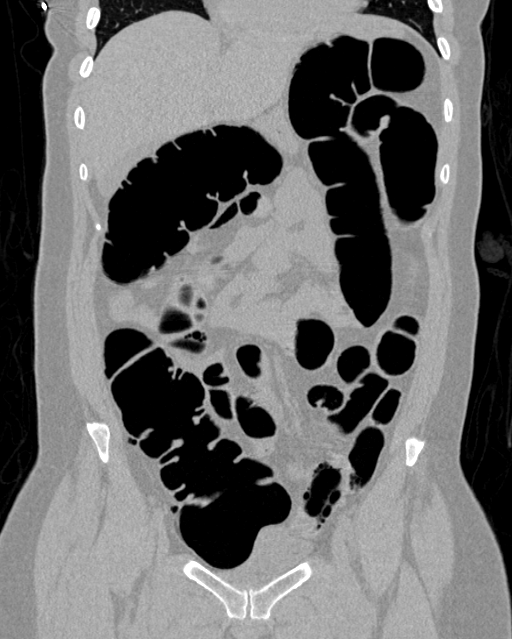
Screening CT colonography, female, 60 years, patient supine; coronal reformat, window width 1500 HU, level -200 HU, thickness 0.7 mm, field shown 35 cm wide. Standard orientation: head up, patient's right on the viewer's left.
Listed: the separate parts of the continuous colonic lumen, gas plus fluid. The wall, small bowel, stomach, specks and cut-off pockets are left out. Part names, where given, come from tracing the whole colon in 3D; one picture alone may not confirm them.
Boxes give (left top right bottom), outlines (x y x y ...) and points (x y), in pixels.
Colon lumen: 10 pieces.
1. Hepatic flexure running into the ascending colon, on the patient's right: outline (223 125 258 133 280 156 278 174 268 183 250 183 244 169 244 188 233 197 221 200 217 190 214 196 206 192 216 211 195 229 178 221 176 229 188 235 183 247 173 254 164 250 160 266 152 264 129 282 112 280 102 257 104 244 113 245 106 236 109 204 124 180 132 184 129 172 145 158 157 163 165 144 181 150 178 137 198 130 216 136 213 128); 4.8 cm wide; no fluid.
2. Ascending colon, on the patient's right: outline (126 328 142 333 150 341 150 344 130 356 108 377 105 373 107 367 105 361 106 339 112 332); 2.1 cm wide; filled with gas.
3. Stretch from the ascending colon to the cecum, on the patient's right: outline (157 348 170 358 173 381 180 369 178 381 188 372 202 386 201 404 193 410 203 410 192 423 207 416 218 429 206 448 223 439 236 443 240 453 232 462 247 459 269 468 274 479 266 484 280 485 289 497 286 517 261 526 247 558 233 567 209 564 180 529 184 506 202 509 222 492 196 496 191 491 177 499 186 484 167 487 161 469 172 462 161 460 184 440 173 438 165 451 148 455 140 442 154 428 137 437 130 433 114 398 115 378); 4.3 cm wide; a trace of fluid.
4. Transverse colon, on the patient's right: (160 263 208 352); 3.0 cm wide; part gas, part fluid.
5. Transverse colon near the left colic (splenic) flexure, on the patient's left: outline (341 36 366 42 369 89 359 93 352 80 352 103 333 92 328 97 349 107 345 124 338 131 355 142 367 157 390 256 389 296 383 311 368 326 356 317 342 291 342 265 335 250 338 239 355 235 333 231 330 222 338 216 328 212 326 203 327 191 346 183 323 183 308 150 310 143 334 139 331 135 303 138 296 132 289 113 290 85 301 57 322 44 333 47); 3.5 cm wide; gas-filled, no fluid.
6. Sigmoid colon, on the patient's left: (297 320 333 368); 2.5 cm wide; no fluid.
7. Sigmoid colon, on the patient's left: outline (374 95 383 95 394 101 396 107 421 114 435 136 434 193 430 202 421 206 425 211 417 219 400 218 389 202 380 134 389 126 391 116 381 115 378 126 366 129 364 134 352 124 355 107); 3.8 cm wide; no fluid.
8. Left colic (splenic) flexure, on the patient's left: (371 38 423 91); 3.5 cm wide; no fluid.
9. Sigmoid colon, on the patient's left: (377 332 414 374); 2.4 cm wide; filled with gas.
10. Sigmoid colon, on the patient's left: (396 317 417 333); 0.9 cm wide; filled with gas.